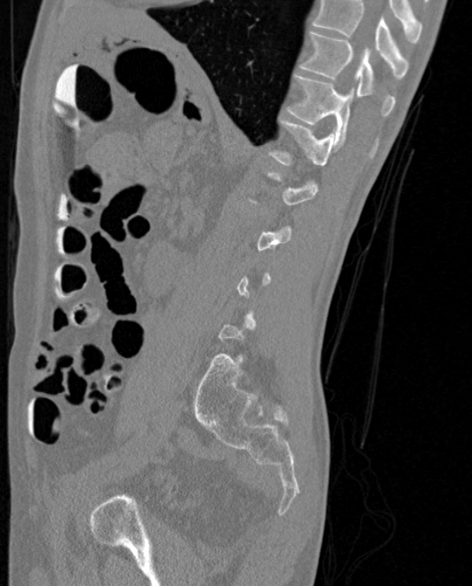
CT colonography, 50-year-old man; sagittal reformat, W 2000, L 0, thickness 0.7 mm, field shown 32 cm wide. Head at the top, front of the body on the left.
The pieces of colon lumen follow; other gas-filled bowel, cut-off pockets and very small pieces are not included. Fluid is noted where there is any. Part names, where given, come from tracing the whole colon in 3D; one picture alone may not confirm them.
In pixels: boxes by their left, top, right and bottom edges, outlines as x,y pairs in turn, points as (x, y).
The fluid lies against the anterior wall of the bowel, so the patient is prone (lying on the front).
The plane lies 3 cm left of the midline. Colon lumen: 4 pieces.
Sigmoid colon at (l=29, t=398, r=58, b=442): 1.8 cm wide, fluid fills about 20%, tagged bright, near 800 HU, up to 5 mm deep, fluid at (l=29, t=399, r=36, b=438). Transverse colon at (l=53, t=64, r=111, b=119): 2.9 cm wide, fluid fills about 40%, tagged (860 HU), up to 18 mm deep, fluid at (l=53, t=64, r=78, b=114). Transverse colon at (l=63, t=118, r=78, b=131): 0.7 cm wide, fluid-filled, almost no gas, tagged bright, near 290 HU. Transverse colon near the splenic flexure at (l=115, t=48, r=175, b=112): 3.1 cm wide.